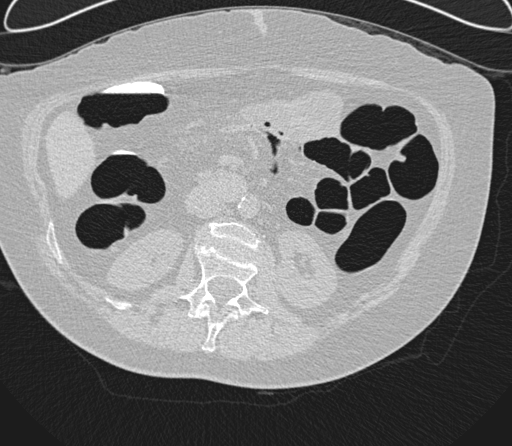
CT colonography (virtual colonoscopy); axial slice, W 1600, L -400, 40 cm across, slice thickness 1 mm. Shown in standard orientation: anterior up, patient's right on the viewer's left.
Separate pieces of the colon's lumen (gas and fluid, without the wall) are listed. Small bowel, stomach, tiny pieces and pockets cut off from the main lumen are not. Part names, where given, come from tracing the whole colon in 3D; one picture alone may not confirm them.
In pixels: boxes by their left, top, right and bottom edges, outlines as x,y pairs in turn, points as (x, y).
Position: prone, as the fluid layers on the anterior side.
Height: about 7 cm above the top of the iliac crests. The open lumen of the colon shows in 6 places.
| Part | Side | Place | Width | Content |
| --- | --- | --- | --- | --- |
| colonic loop | on the patient's right | (l=76, t=204, r=144, b=247) | 3.2 cm | filled with gas |
| colonic loop | on the patient's right | (l=78, t=82, r=167, b=126) | 3.1 cm | 20% of it is fluid, contrast-tagged, about 770 HU, up to 11 mm deep, fluid at (l=100, t=82, r=164, b=95) |
| colonic loop | on the patient's right | (l=91, t=150, r=164, b=202) | 3.0 cm | under 5% fluid, tagged (600 HU), up to 5 mm deep, fluid at (l=112, t=150, r=129, b=155) |
| colonic loop | on the patient's left | outline (384,201,397,202,404,210,405,219,400,231,374,263,353,271,342,269,335,259,338,250,360,217) | 3.2 cm | gas only |
| colonic loop | on the patient's left | (l=341, t=105, r=416, b=149) | 3.1 cm | no fluid |
| colonic loop | on the patient's left | (l=389, t=135, r=437, b=198) | 3.0 cm | gas only |